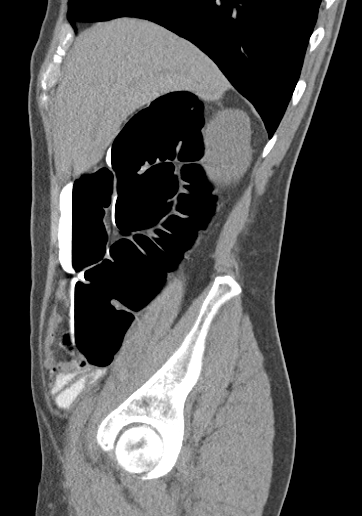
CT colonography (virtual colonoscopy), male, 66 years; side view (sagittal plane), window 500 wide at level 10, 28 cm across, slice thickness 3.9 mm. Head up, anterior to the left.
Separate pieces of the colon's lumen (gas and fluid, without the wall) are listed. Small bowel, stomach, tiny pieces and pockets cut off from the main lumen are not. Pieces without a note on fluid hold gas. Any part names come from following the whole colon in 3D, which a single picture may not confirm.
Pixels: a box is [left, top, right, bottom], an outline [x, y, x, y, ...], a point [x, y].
The fluid lies against the front wall of the bowel, so the patient is prone.
The plane lies 7 cm right of the midline. The open lumen of the colon shows in 3 places.
Transverse colon at [58, 169, 111, 271]: 3.6 cm wide, 30% of it is fluid, contrast-tagged, about 890 HU, up to 14 mm deep, fluid at [58, 183, 75, 271]. Stretch from the ascending colon to the cecum at outline [192, 164, 200, 167, 208, 195, 214, 197, 204, 224, 171, 269, 156, 264, 165, 275, 142, 306, 134, 309, 115, 297, 108, 300, 116, 311, 132, 317, 109, 362, 92, 362, 71, 334, 73, 278, 105, 260, 115, 263, 110, 251, 122, 240, 154, 262, 135, 235, 146, 237, 168, 256, 156, 240, 163, 240, 157, 231, 177, 238, 164, 224, 173, 216, 183, 220, 193, 217, 178, 210, 182, 194, 193, 196, 185, 186, 195, 184, 182, 176, 183, 167]: 3.9 cm wide, fluid fills about 5%, contrast-tagged, about 440 HU, fluid at [70, 272, 85, 336]. Transverse colon running into the right colic (hepatic) flexure at outline [175, 92, 196, 97, 188, 107, 191, 113, 199, 103, 202, 106, 201, 154, 198, 159, 180, 160, 184, 143, 180, 138, 173, 147, 173, 158, 161, 160, 157, 156, 151, 163, 145, 159, 135, 171, 138, 176, 153, 166, 169, 163, 173, 166, 171, 175, 176, 179, 176, 189, 163, 202, 169, 205, 168, 209, 154, 223, 136, 229, 119, 227, 112, 220, 113, 202, 119, 197, 119, 177, 107, 163, 108, 149, 136, 115, 157, 99]: 3.8 cm wide, a little fluid, tagged (930 HU), up to 4 mm deep, fluid at [107, 151, 111, 165] and [112, 202, 116, 214].